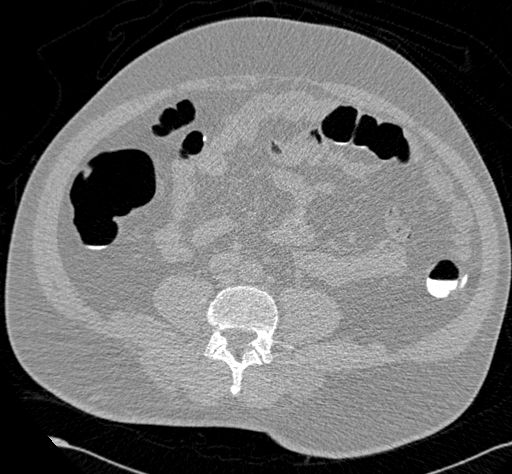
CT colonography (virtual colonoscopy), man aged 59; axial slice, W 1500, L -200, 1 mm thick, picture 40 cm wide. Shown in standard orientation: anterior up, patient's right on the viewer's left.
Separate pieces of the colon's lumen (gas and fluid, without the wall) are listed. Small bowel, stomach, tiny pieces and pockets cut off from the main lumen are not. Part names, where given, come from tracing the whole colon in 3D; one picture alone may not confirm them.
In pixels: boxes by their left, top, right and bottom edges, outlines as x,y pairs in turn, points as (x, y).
The fluid lies against the posterior wall of the bowel, so the patient is supine (lying on the back).
Level: about 2 cm above the top of the iliac crests. Colon lumen: 6 pieces.
Ascending colon, on the patient's right, at (l=70, t=150, r=154, b=244): 4.6 cm wide, gas, with bright residue at its wall. Transverse colon, on the patient's right, at outline (183,100,187,100,191,104,194,110,193,118,187,123,181,124,176,128,172,127,166,134,159,135,155,131,154,132,155,131,153,126,161,126,162,123,160,119,164,111,170,108,177,111,177,104): 1.4 cm wide, gas-filled, no fluid. Transverse colon, on the patient's right, at (l=182, t=131, r=202, b=156): 1.4 cm wide, filled with gas. Sigmoid colon, on the patient's left, at (l=322, t=107, r=356, b=141): 2.2 cm wide, gas, with bright residue at its wall. Sigmoid colon, on the patient's left, at outline (364,115,374,119,377,126,387,123,396,125,401,129,402,136,408,147,407,159,402,160,397,155,381,158,368,145,354,142,356,128): 2.5 cm wide, no fluid. Descending colon, on the patient's left, at (l=428, t=261, r=458, b=297): 2.1 cm wide, 55% of it is fluid, tagged bright, near 990 HU, up to 16 mm deep, fluid at (l=428, t=277, r=458, b=297).